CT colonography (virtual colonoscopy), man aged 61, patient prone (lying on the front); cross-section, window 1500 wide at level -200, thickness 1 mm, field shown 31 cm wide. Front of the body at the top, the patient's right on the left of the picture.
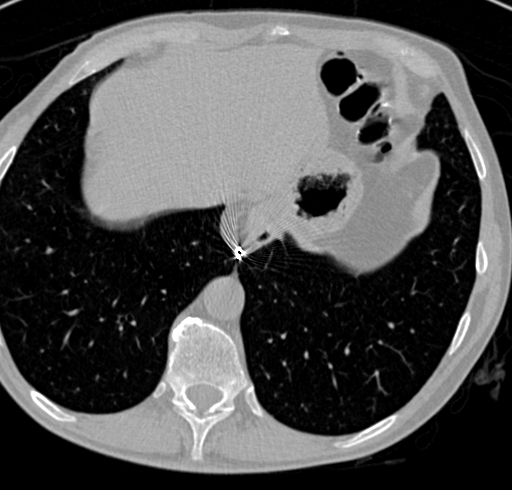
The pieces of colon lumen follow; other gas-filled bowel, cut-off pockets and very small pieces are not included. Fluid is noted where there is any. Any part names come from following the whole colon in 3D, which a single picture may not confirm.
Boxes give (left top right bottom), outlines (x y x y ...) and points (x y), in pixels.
Height: about 15 cm above the iliac crests. 3 separate pieces of colon lumen.
1. Transverse colon near the left colic (splenic) flexure, on the patient's left: (321 59 355 94); 1.8 cm wide.
2. Transverse colon near the left colic (splenic) flexure, on the patient's left: outline (364 84 375 87 378 92 377 97 362 116 355 120 350 120 341 114 340 103 342 99 353 93); 1.5 cm wide.
3. Left colic (splenic) flexure, on the patient's left: (360 122 386 142); 1.0 cm wide.
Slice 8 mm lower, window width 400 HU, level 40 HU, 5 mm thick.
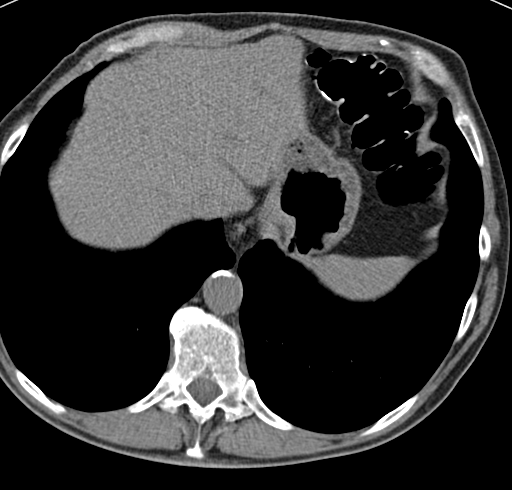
2 separate pieces of colon lumen.
1. Transverse colon near the left colic (splenic) flexure, on the patient's left: (308 51 326 65); 0.7 cm wide.
2. Left colic (splenic) flexure running into the transverse colon, on the patient's left: outline (367 56 372 57 369 70 383 65 378 77 394 71 400 78 384 96 406 93 398 110 421 115 415 128 401 132 404 143 410 140 412 159 430 154 438 159 420 171 439 169 420 193 396 199 384 194 383 176 398 175 407 165 396 160 367 167 365 153 389 138 354 144 355 128 373 112 345 120 345 96 333 98 319 85 329 65 351 65); 2.4 cm wide; gas, with bright residue at its wall.
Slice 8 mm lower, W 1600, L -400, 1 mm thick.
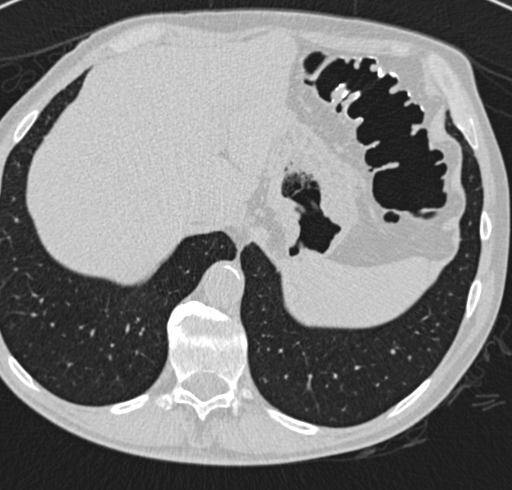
2 separate pieces of colon lumen.
1. Transverse colon, on the patient's left: (304 53 323 72); 0.8 cm wide.
2. Left colic (splenic) flexure running into the transverse colon, on the patient's left: outline (365 58 374 60 371 72 395 75 389 94 405 91 403 106 417 105 423 113 409 134 424 129 428 150 442 154 434 162 445 165 441 206 424 206 417 215 381 205 373 192 375 174 400 163 367 163 367 151 380 140 361 142 357 129 364 118 348 113 362 91 351 91 343 81 330 91 329 101 319 94 315 83 331 63 353 60 357 70); 3.0 cm wide; under 5% fluid, tagged bright, near 640 HU, up to 6 mm deep, fluid at (377 69 395 78).